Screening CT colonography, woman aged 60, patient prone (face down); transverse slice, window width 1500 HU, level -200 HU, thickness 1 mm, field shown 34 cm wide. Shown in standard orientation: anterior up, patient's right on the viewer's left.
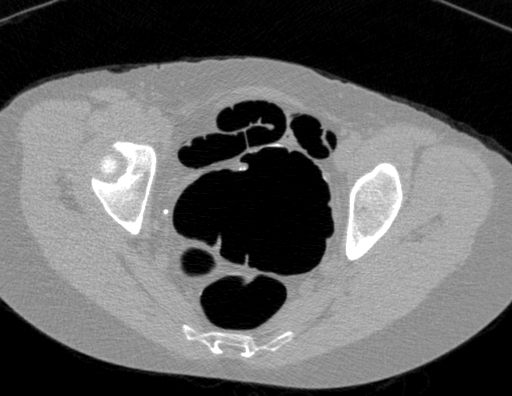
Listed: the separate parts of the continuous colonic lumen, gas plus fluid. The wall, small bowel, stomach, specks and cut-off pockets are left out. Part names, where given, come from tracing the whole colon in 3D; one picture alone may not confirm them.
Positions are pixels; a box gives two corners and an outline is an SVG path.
Height: about 11 cm below the top of the iliac crests. Colon lumen: 3 pieces.
Colonic loop, across the midline, at x1=174 y1=148 x2=332 y2=274: 6.8 cm wide, gas-filled; some tagged residue lies along the wall. Colonic loop at x1=183 y1=249 x2=212 y2=273: 1.5 cm wide, filled with gas. Colonic loop, near the midline, at x1=201 y1=276 x2=285 y2=328: 3.1 cm wide, filled with gas.
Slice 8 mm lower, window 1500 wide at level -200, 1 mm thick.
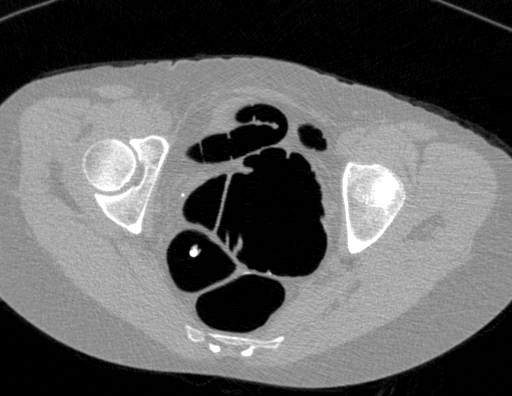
The open lumen of the colon shows in 4 places.
Colonic loop at x1=168 y1=231 x2=234 y2=291: 3.4 cm wide, gas, with bright residue at its wall. Colonic loop, on the patient's right, at outline M221 175H225V179L213 227L208 228L199 221L188 220L184 207L189 196L209 180L216 179Z: 2.1 cm wide, no fluid. Colonic loop, near the midline, at x1=196 y1=275 x2=283 y2=331: 3.4 cm wide, gas-filled, no fluid. Colonic loop, near the midline, at x1=217 y1=148 x2=326 y2=275: 5.8 cm wide, gas only.
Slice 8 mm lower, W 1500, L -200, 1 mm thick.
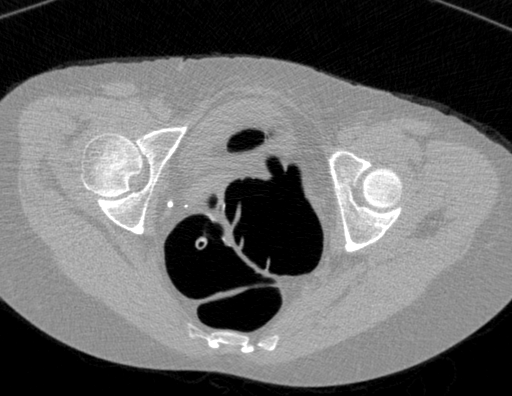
3 separate pieces of colon lumen.
Colonic loop at outline M198 215L218 225L223 245L231 248L255 274L271 281L239 285L198 298L180 291L167 269L165 243L182 221Z: 4.2 cm wide, filled with gas. Colonic loop, near the midline, at x1=198 y1=287 x2=280 y2=330: 2.5 cm wide, gas-filled, no fluid. Colonic loop, near the midline, at x1=225 y1=158 x2=322 y2=274: 4.8 cm wide, gas only.